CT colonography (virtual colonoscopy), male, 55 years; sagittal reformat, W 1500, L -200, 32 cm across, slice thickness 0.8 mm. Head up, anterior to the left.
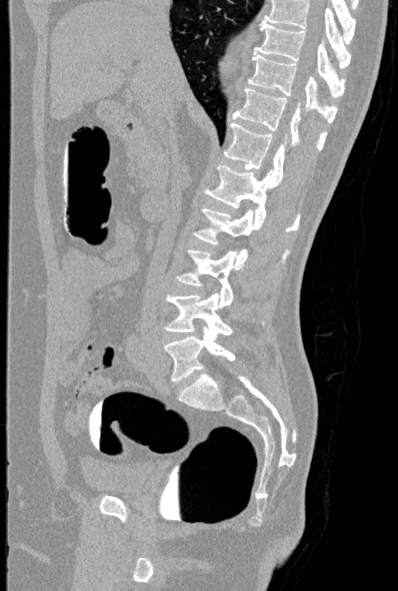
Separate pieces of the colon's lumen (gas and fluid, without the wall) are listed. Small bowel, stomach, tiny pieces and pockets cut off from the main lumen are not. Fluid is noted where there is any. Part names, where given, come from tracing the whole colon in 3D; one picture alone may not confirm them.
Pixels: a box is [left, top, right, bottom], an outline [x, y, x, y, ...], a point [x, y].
The fluid lies against the anterior wall of the bowel, so the patient is prone (face down).
The plane lies 2 cm right of the midline. Colon lumen: 3 pieces.
Transverse colon at [63, 127, 110, 244]: 3.6 cm wide, 10% of it is fluid, tagged (350 HU), up to 5 mm deep, fluid at [63, 147, 68, 226]. Sigmoid colon at [89, 392, 187, 454]: 3.6 cm wide, 10% of it is fluid, contrast-tagged, about 960 HU, up to 11 mm deep, fluid at [89, 402, 102, 447]. Rectum at [159, 427, 256, 522]: 5.8 cm wide, 15% of it is fluid, contrast-tagged, about 880 HU, up to 18 mm deep, fluid at [159, 467, 181, 519].